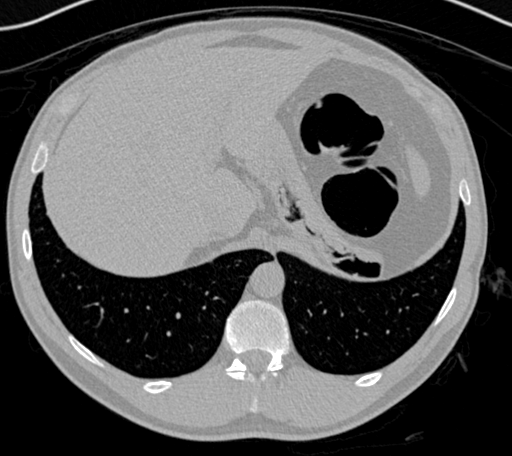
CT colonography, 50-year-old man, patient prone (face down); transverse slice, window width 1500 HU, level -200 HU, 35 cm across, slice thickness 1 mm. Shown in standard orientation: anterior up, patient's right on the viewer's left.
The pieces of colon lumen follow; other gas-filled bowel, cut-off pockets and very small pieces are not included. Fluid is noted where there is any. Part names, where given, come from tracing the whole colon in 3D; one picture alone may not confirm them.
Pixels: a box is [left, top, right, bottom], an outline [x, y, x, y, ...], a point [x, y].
The slice lies about 16 cm above the top of the iliac crests. Colon lumen: 3 pieces.
| Part | Side | Place | Width |
| --- | --- | --- | --- |
| transverse colon near the splenic flexure | on the patient's left | [301, 94, 383, 156] | 3.1 cm |
| descending colon near the splenic flexure | on the patient's left | [322, 168, 397, 236] | 4.2 cm |
| descending colon near the splenic flexure | on the patient's left | [378, 167, 395, 182] | 0.4 cm |